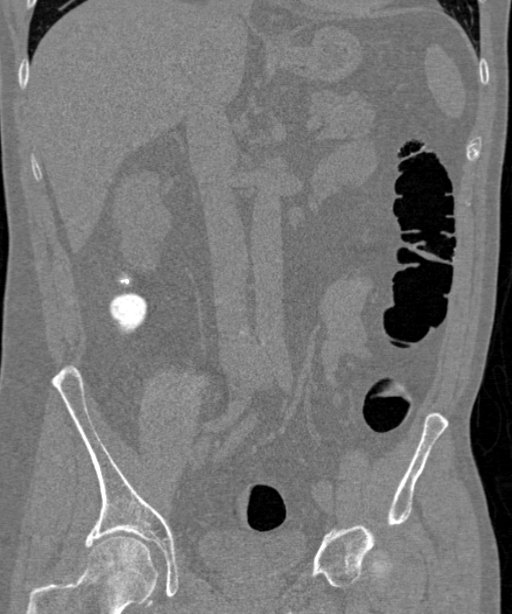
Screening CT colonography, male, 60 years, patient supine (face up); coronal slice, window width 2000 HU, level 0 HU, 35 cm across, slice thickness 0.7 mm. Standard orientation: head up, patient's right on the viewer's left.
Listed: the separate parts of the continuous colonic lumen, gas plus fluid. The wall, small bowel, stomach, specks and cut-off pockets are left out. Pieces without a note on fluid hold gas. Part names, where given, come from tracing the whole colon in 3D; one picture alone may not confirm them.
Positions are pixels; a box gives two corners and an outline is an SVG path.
Colon lumen: 6 pieces.
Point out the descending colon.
On the patient's left, x1=384 y1=247 x2=452 y2=341, 3.4 cm wide; on the patient's left, x1=394 y1=153 x2=455 y2=259, 3.2 cm wide; on the patient's left, x1=400 y1=142 x2=419 y2=155, 0.6 cm wide.
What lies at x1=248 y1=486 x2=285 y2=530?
Rectosigmoid region, 2.5 cm wide.
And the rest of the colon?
Ascending colon, on the patient's right, x1=109 y1=293 x2=146 y2=331, 2.3 cm wide, filled with fluid, tagged (1050 HU).
Sigmoid-descending junction, on the patient's left, outline M383 379L385 381L387 379V381L380 384L378 390L370 395L369 398L400 397L405 400L408 406L397 425L386 431H376L368 424L363 410L368 392Z, 2.3 cm wide.